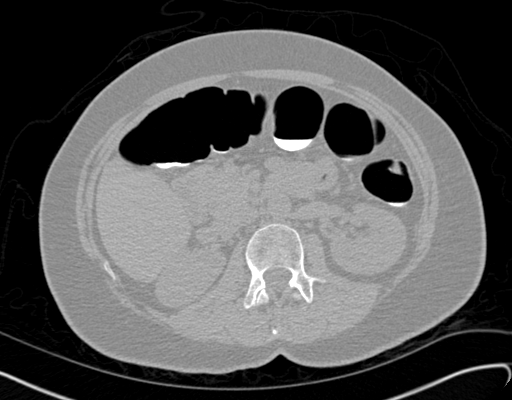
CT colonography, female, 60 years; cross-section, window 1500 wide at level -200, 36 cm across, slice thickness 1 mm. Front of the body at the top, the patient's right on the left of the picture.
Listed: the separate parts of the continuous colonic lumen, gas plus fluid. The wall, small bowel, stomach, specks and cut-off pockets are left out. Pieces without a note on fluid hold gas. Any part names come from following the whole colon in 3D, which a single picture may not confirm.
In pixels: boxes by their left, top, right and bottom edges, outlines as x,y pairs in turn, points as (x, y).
Position: supine, as the fluid layers on the back side.
Level: about 9 cm above the iliac crests. 5 separate pieces of colon lumen.
Colon, on the patient's right, at outline (209,87,221,89,224,95,230,90,244,91,253,105,260,96,264,111,259,131,250,133,245,143,224,150,210,143,205,157,185,166,163,168,153,161,140,164,121,153,122,140,150,113,172,100): 4.5 cm wide, a little fluid, contrast-tagged, about 1040 HU, up to 5 mm deep, fluid at (l=154, t=162, r=187, b=168). Colon, near the midline, at (l=274, t=87, r=322, b=150): 3.3 cm wide, 15% of it is fluid, contrast-tagged, about 1250 HU, up to 11 mm deep, fluid at (l=275, t=136, r=311, b=150). Colon, on the patient's left, at (l=324, t=104, r=373, b=154): 3.3 cm wide. Colon, on the patient's left, at (l=362, t=160, r=411, b=201): 2.0 cm wide, gas-filled; some tagged residue lies along the wall. Colon, on the patient's left, at (l=377, t=121, r=384, b=141): 0.5 cm wide.